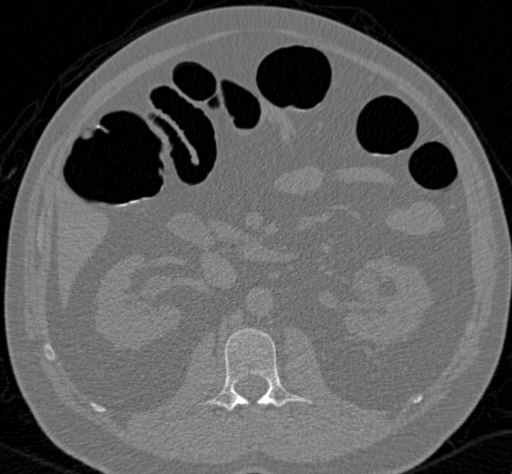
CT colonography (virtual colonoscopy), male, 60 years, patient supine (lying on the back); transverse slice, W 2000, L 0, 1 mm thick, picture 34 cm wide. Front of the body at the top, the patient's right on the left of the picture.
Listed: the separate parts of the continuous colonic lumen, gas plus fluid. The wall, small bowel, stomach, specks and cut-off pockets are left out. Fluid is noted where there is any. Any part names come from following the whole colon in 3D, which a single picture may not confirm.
Boxes give (left top right bottom), outlines (x y x y ...) and points (x y), in pixels.
The slice lies about 9 cm above the iliac crests. The open lumen of the colon shows in 4 places.
1. Loop of colon, on the patient's right: (64 111 162 206); 4.8 cm wide; under 5% fluid, contrast-tagged, about 320 HU, up to 5 mm deep, fluid at (118 199 140 206).
2. Loop of colon, on the patient's left: (257 46 330 107); 3.8 cm wide.
3. Loop of colon, on the patient's left: (357 96 417 153); 3.6 cm wide.
4. Loop of colon, on the patient's left: (409 142 456 188); 2.9 cm wide.